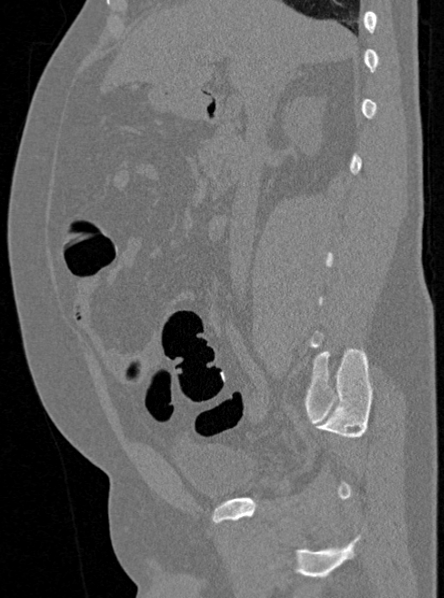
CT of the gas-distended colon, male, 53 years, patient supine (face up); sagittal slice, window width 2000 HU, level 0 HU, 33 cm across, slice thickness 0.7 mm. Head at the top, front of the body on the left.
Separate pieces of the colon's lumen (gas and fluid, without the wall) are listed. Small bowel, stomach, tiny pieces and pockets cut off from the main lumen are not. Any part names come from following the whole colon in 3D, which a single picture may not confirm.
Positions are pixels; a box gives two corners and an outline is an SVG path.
The plane lies 3 cm right of the midline. 2 separate pieces of colon lumen.
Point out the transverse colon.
Outline M78 222H85L95 227L111 242L113 247L114 257L108 264L91 274L73 273L65 258L67 248L90 239L96 233L72 230V225Z, 2.5 cm wide, gas-filled, no fluid.
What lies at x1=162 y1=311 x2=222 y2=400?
Sigmoid colon, 2.6 cm wide, gas, with bright residue at its wall.